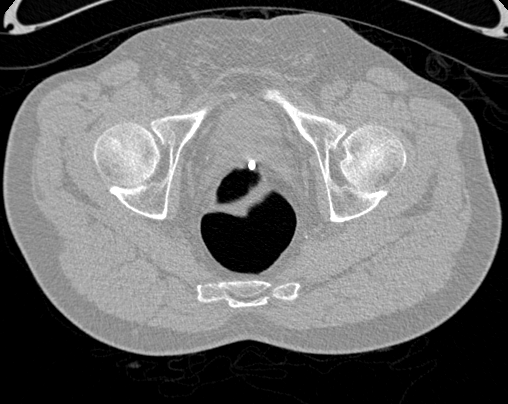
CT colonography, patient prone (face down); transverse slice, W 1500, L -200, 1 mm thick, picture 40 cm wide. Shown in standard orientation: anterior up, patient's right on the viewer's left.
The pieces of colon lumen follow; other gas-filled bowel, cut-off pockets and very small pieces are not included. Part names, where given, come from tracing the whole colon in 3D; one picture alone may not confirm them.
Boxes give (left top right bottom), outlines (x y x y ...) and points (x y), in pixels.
Height: about 12 cm below the top of the iliac crests. Colon lumen: 2 pieces.
| Part | Side | Place | Width | Content |
| --- | --- | --- | --- | --- |
| rectum | across the midline | (201 192 295 272) | 4.3 cm | filled with gas |
| rectum | near the midline | outline (247 169 249 172 253 172 257 175 255 180 256 182 250 182 246 192 243 195 223 202 219 201 217 193 223 179 233 171) | 1.9 cm | gas-filled, no fluid |